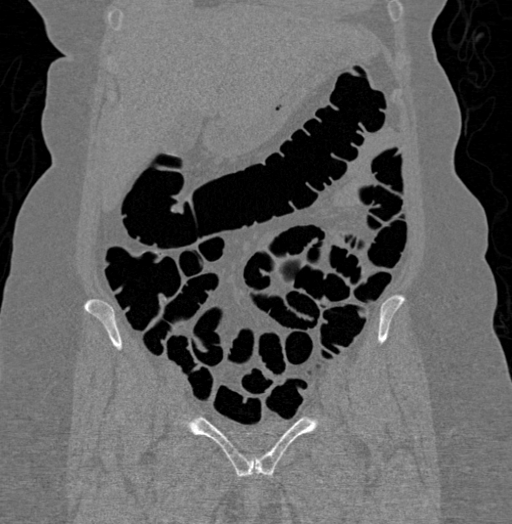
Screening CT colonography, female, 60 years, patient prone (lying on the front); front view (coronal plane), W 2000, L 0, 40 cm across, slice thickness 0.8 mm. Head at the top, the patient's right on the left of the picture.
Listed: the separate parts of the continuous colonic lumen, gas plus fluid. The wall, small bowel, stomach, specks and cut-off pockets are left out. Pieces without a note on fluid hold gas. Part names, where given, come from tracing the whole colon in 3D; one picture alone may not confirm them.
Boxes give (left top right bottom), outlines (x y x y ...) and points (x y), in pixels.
The open lumen of the colon shows in 5 places.
| Part | Side | Place | Width | Content |
| --- | --- | --- | --- | --- |
| cecum | on the patient's right | outline (113 247 121 248 136 259 147 252 158 253 154 264 169 257 180 278 179 286 172 295 157 293 156 314 142 330 133 328 126 315 131 307 122 308 115 296 123 290 123 286 113 290 107 278 105 269 110 262 106 257) | 3.2 cm | almost all gas |
| transverse colon near the splenic flexure | across the midline | outline (355 67 381 92 385 106 377 109 383 122 374 131 357 122 361 130 355 132 363 139 349 142 355 158 330 152 345 170 336 179 329 175 330 184 323 181 322 189 306 180 317 194 308 206 297 208 288 200 291 212 198 235 183 246 163 248 130 235 122 207 144 171 153 167 181 175 181 187 169 195 175 201 169 211 182 215 187 203 196 224 197 189 265 166 273 154 283 158 283 143 298 130 310 136 306 122 322 122 316 115 320 108 339 110 331 94 342 74 362 75) | 4.1 cm | gas |
| transverse colon near the right colic (hepatic) flexure | on the patient's right | (155 155 180 166) | 0.7 cm | gas |
| sigmoid colon | on the patient's left | outline (295 379 303 381 306 386 305 388 298 385 295 386 296 391 302 399 301 402 294 409 295 411 291 417 284 418 277 411 271 409 267 405 266 401 277 386 282 386 288 380) | 2.2 cm | gas |
| junction of the sigmoid and descending colon | on the patient's left | outline (347 305 356 306 358 308 356 309 358 316 365 320 360 331 352 337 346 346 333 342 331 344 337 349 338 352 336 353 322 343 322 324 328 323 323 314 324 311 331 308) | 2.5 cm | gas |